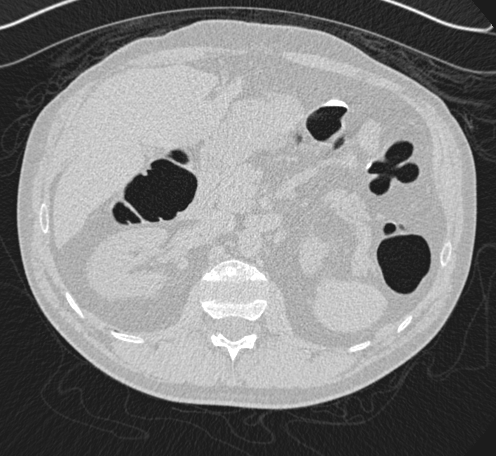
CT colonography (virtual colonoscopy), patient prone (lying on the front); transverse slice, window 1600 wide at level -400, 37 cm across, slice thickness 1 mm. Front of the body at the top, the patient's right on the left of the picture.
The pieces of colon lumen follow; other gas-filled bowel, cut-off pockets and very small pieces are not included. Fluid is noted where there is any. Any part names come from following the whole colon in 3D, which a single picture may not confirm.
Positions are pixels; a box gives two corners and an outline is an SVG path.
The slice lies about 10 cm above the top of the iliac crests. 7 separate pieces of colon lumen.
Right colic (hepatic) flexure, on the patient's right, at outline M117 203H121L133 213L138 218L139 221L132 222L128 219L125 220L126 223L118 221L113 212V209Z: 1.1 cm wide. Right colic (hepatic) flexure, on the patient's right, at x1=125 y1=160 x2=196 y2=221: 3.6 cm wide. Transverse colon near the right colic (hepatic) flexure, on the patient's right, at x1=171 y1=151 x2=186 y2=162: 0.7 cm wide. Transverse colon, on the patient's left, at outline M332 100H337L345 104L346 110L338 119L340 126L325 139H317L307 127L308 118H311V116L314 117L317 110L323 108L325 103Z: 1.9 cm wide, fluid fills about 10%, contrast-tagged, about 1020 HU, up to 6 mm deep, fluid at x1=324 y1=100 x2=345 y2=107. Transverse colon near the splenic flexure, on the patient's left, at outline M401 142L411 144V153L405 159L398 162L394 168L413 164L417 167V175L413 180L406 182L398 179L395 175H390L386 190L377 194L371 190L370 183L378 179L380 174L369 172V169L373 163H385L387 161V151L394 144Z: 1.4 cm wide. Descending colon, on the patient's left, at x1=377 y1=235 x2=429 y2=293: 3.6 cm wide. Descending colon, on the patient's left, at x1=384 y1=224 x2=395 y2=233: 0.7 cm wide.
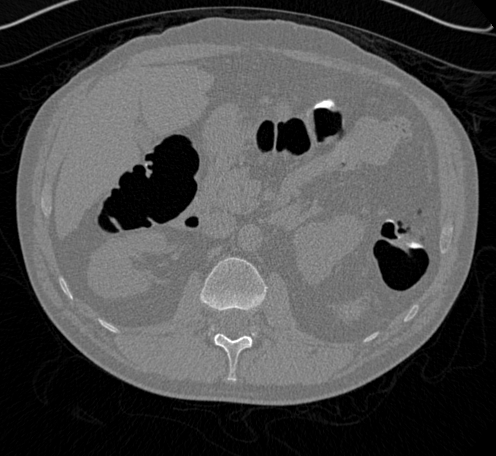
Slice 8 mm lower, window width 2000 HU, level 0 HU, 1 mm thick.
6 separate pieces of colon lumen.
Transverse colon running into the right colic (hepatic) flexure, on the patient's right, at outline M173 135L185 137L198 158L192 175L196 189L189 203L163 222L147 216L149 226L124 229L114 216L108 215L117 230L102 227L99 216L112 190L121 187L120 178L140 165L148 179L153 172L148 166L153 161L145 159L146 155Z: 3.5 cm wide. Transverse colon, near the midline, at x1=257 y1=121 x2=273 y2=150: 1.2 cm wide. Transverse colon, on the patient's left, at x1=276 y1=119 x2=309 y2=154: 2.1 cm wide. Transverse colon, on the patient's left, at x1=314 y1=100 x2=340 y2=140: 1.9 cm wide, 20% of it is fluid, tagged (1010 HU), up to 10 mm deep, fluid at x1=314 y1=100 x2=336 y2=112. Descending colon, on the patient's left, at x1=374 y1=240 x2=428 y2=289: 2.6 cm wide, gas-filled; some tagged residue lies along the wall. Descending colon, on the patient's left, at x1=381 y1=223 x2=396 y2=238: 0.9 cm wide.
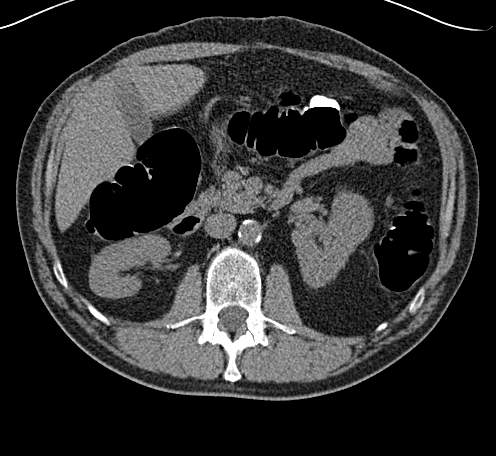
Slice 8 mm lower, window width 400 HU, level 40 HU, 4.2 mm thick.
Colon lumen: 4 pieces.
Transverse colon running into the right colic (hepatic) flexure, on the patient's right, at outline M177 129L191 138L199 158L194 189L182 210L152 229L139 231L127 225L129 235L109 238L95 225L90 231L87 223L92 216L95 191L106 185L115 194L114 184L124 186L116 175L125 167L134 170L140 165L151 181L154 176L150 171L155 168L144 161L151 162L152 158L148 154L142 156L141 148L157 135Z: 3.7 cm wide. Transverse colon, near the midline, at x1=230 y1=113 x2=247 y2=142: 1.2 cm wide. Transverse colon, on the patient's left, at outline M316 96L337 104L338 123L344 131L339 141L320 147L313 132L314 148L310 145L301 155L281 154L277 144L274 152L264 154L257 148L258 124L251 145L248 144L254 115L261 119L273 111L275 117L280 119L283 113L287 118L292 111L303 117Z: 2.8 cm wide, 10% of it is fluid, tagged (1140 HU), up to 11 mm deep, fluid at x1=308 y1=96 x2=338 y2=110. Descending colon, on the patient's left, at outline M415 211L430 228L431 235L427 237L431 243L430 249L426 252L408 246L404 252L410 259L421 255L426 257L427 261L422 272L405 288L393 289L381 279L376 249L383 245L384 239L388 243L395 240L390 232L398 227L395 223L397 218H411L414 216L411 213Z: 2.5 cm wide.